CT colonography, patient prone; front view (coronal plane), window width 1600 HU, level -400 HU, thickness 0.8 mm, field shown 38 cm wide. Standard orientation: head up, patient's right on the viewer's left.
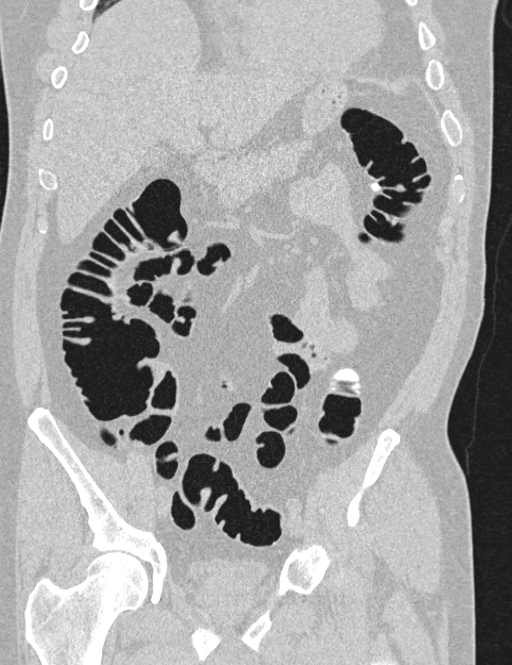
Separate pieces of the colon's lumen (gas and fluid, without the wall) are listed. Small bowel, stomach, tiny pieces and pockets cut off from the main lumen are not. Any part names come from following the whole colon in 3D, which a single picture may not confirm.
In pixels: boxes by their left, top, right and bottom edges, outlines as x,y pairs in turn, points as (x, y).
Colon lumen: 13 pieces.
| Part | Side | Place | Width | Content |
| --- | --- | --- | --- | --- |
| cecum near the ascending colon | on the patient's right | outline (67,288,109,305,112,320,130,325,131,319,139,319,153,330,158,343,156,355,145,355,135,364,138,370,148,367,152,378,145,408,140,412,99,419,90,411,85,402,90,400,82,393,83,388,76,383,78,378,72,375,65,360,63,342,64,339,86,346,92,338,65,335,64,331,78,332,82,328,63,326,66,322,91,323,96,319,91,315,63,317,69,313,61,308) | 4.5 cm | filled with gas |
| ascending colon near the cecum | on the patient's right | outline (75,272,102,281,106,285,110,293,106,295,95,292,89,288,70,283,68,280,71,275) | 1.0 cm | gas only |
| ascending colon near the right colic (hepatic) flexure | on the patient's right | (l=79, t=261, r=109, b=276) | 0.7 cm | gas-filled, no fluid |
| ascending colon near the right colic (hepatic) flexure | on the patient's right | (l=90, t=252, r=114, b=266) | 0.4 cm | filled with gas |
| right colic (hepatic) flexure running into the ascending colon | on the patient's right | outline (100,233,103,233,113,244,120,249,123,253,122,259,119,260,115,256,97,250,93,247,94,240) | 1.2 cm | filled with gas |
| right colic (hepatic) flexure | on the patient's right | outline (110,219,128,238,128,246,122,242,118,242,105,230,106,223) | 0.8 cm | no fluid |
| right colic (hepatic) flexure | on the patient's right | outline (117,210,122,210,124,212,132,226,141,236,141,241,132,235,114,217,114,213) | 0.8 cm | gas only |
| right colic (hepatic) flexure | on the patient's right | outline (164,179,172,182,178,189,180,197,178,210,186,226,184,237,180,236,177,229,166,237,168,243,175,244,170,247,163,247,146,235,136,218,126,209,133,214,135,212,133,203,140,198,146,187,156,180) | 3.3 cm | gas-filled, no fluid |
| sigmoid colon | near the midline | outline (198,454,214,458,213,472,218,470,220,463,228,466,237,490,248,501,251,512,259,509,262,513,270,510,278,514,280,534,276,540,270,544,254,545,242,541,240,532,232,537,224,531,226,520,222,518,217,522,215,518,228,497,227,493,218,496,207,511,205,508,212,493,209,485,199,489,197,502,188,499,183,480,189,461) | 2.5 cm | filled with gas |
| sigmoid-descending junction | on the patient's left | (l=319, t=395, r=360, b=436) | 2.2 cm | gas-filled, no fluid |
| descending colon near the sigmoid colon | on the patient's left | (l=333, t=369, r=358, b=393) | 1.6 cm | part gas, part fluid |
| transverse colon near the left colic (splenic) flexure | on the patient's left | outline (351,109,366,111,390,122,401,132,400,143,410,143,417,153,410,163,419,159,424,162,425,171,411,181,414,183,428,176,428,184,415,189,416,193,421,193,419,201,401,201,406,208,399,215,377,208,374,200,377,196,390,200,392,197,384,193,385,189,403,193,407,188,401,182,381,185,379,182,386,177,377,178,368,172,374,162,371,159,365,165,359,162,352,134,341,122,344,113) | 3.2 cm | gas, with bright residue at its wall |
| transverse colon | on the patient's left | outline (373,211,381,214,391,227,395,226,398,223,398,225,401,227,401,229,398,231,402,235,397,241,396,239,394,239,393,241,392,239,390,241,389,239,381,236,376,236,366,229,364,225,364,220,367,215,376,222,378,220,371,213) | 1.3 cm | gas-filled, no fluid |